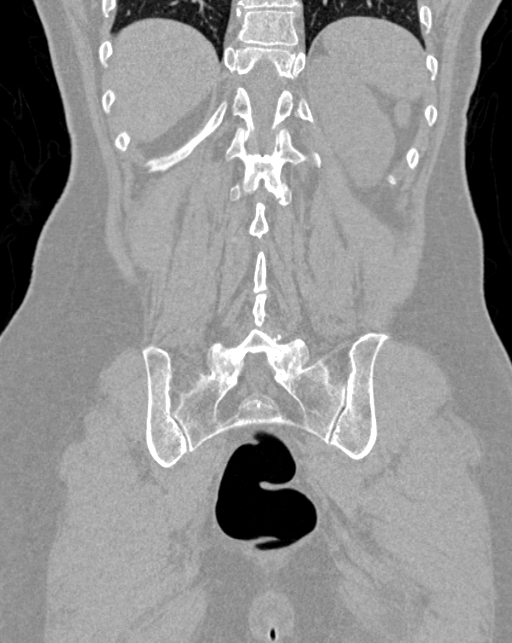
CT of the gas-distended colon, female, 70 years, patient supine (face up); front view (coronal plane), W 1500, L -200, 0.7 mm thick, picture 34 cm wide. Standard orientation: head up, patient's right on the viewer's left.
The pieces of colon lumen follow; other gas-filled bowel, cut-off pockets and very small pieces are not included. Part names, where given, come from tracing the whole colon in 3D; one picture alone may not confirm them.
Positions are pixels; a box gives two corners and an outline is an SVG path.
One piece of colon lumen.
Rectum near the sigmoid colon, near the midline, at outline M264 434L286 447L294 473L283 482L260 480L259 487L303 494L315 514L310 531L274 548L258 545L279 541L275 536H230L220 526L216 514L221 481L230 458L243 445L259 444L257 435Z: 3.7 cm wide, no fluid.